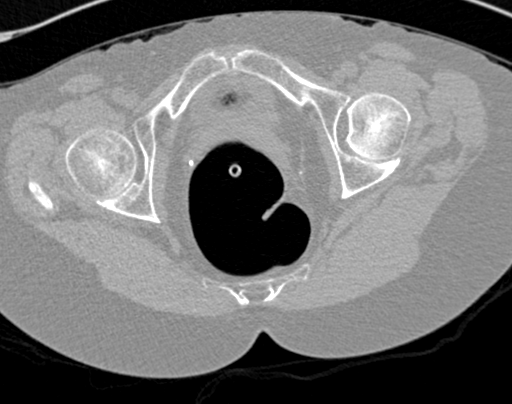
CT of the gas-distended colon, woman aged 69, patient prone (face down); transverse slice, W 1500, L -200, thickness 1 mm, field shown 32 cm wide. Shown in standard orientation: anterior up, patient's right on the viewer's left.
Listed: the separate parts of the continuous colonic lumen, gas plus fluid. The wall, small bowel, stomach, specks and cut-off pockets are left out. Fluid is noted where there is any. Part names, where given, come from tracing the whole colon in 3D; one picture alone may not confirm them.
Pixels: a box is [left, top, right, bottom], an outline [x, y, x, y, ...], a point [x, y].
Height: about 12 cm below the iliac crests. The open lumen of the colon shows in one place.
Rectum near the sigmoid colon, near the midline, at [189, 144, 309, 274]: 5.0 cm wide.